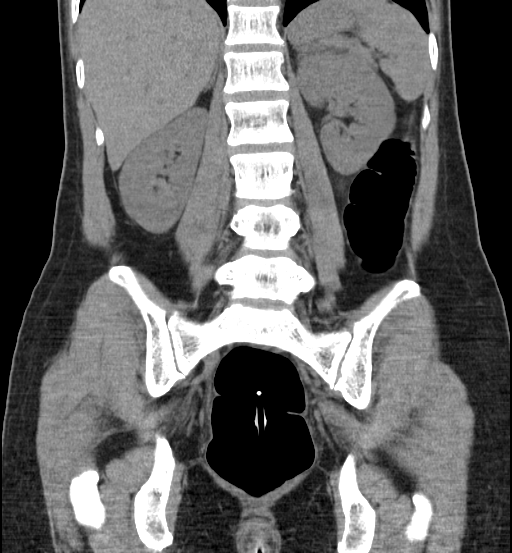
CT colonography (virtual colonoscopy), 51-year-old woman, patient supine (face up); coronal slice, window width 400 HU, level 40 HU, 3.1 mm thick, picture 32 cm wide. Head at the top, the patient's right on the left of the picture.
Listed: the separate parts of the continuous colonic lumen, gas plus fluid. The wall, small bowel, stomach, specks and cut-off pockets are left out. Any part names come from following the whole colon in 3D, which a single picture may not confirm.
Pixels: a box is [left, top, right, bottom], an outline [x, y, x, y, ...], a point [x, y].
The open lumen of the colon shows in 2 places.
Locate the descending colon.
On the patient's left, outline [389, 142, 406, 147, 405, 154, 411, 159, 414, 172, 401, 219, 399, 245, 387, 264, 374, 268, 353, 246, 345, 215, 348, 206, 358, 205, 351, 200, 351, 192, 359, 175, 371, 172, 383, 176, 381, 169, 369, 164], 3.3 cm wide, gas-filled, no fluid.
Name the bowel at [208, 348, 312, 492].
Rectum near the sigmoid colon, 3.1 cm wide, gas-filled, no fluid.